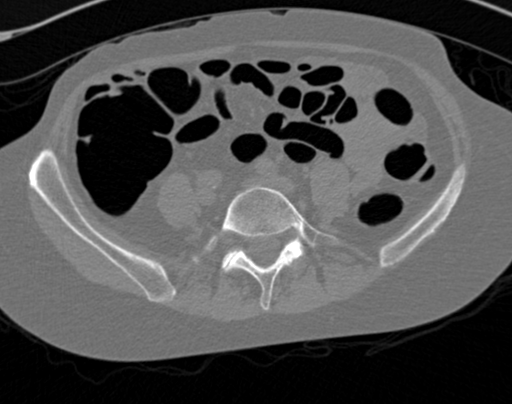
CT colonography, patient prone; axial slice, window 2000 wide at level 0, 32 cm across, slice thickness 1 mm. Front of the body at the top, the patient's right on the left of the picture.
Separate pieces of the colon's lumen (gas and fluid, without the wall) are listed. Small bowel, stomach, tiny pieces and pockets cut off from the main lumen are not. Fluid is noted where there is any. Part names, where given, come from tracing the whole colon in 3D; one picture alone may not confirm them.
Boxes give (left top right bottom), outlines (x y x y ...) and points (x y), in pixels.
The slice lies about 2 cm below the iliac crests. The open lumen of the colon shows in 5 places.
1. Stretch from the ascending colon to the cecum, on the patient's right: (76 86 172 214); 4.4 cm wide.
2. Cecum, on the patient's right: (148 68 199 113); 2.1 cm wide.
3. Descending colon, on the patient's left: (359 194 401 224); 1.6 cm wide.
4. Transverse colon, on the patient's left: (375 89 411 123); 1.6 cm wide.
5. Sigmoid-descending junction, on the patient's left: (385 144 425 178); 1.8 cm wide.